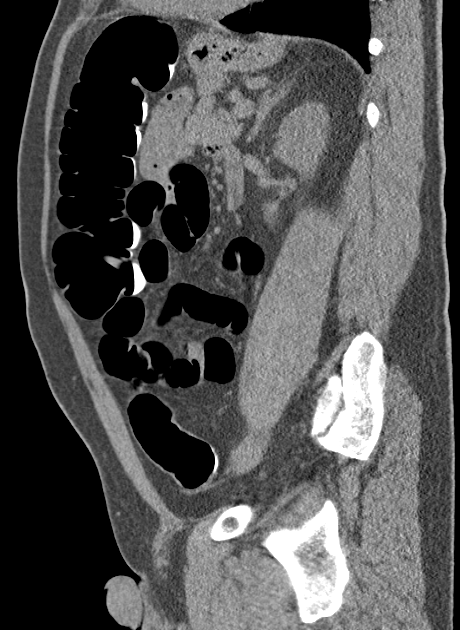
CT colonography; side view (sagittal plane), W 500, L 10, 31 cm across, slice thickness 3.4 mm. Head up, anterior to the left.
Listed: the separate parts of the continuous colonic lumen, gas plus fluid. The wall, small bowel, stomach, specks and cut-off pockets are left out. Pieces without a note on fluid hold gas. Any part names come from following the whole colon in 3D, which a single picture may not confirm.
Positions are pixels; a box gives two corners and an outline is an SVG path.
Patient supine: fluid settles along the posterior wall.
The plane lies 5 cm left of the midline. Colon lumen: 2 pieces.
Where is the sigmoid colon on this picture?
Outline M141 395L153 396L168 412L170 424L186 437L208 446L213 465L199 484L185 485L174 470L155 460L137 437L129 407Z, 2.8 cm wide, gas, with bright residue at its wall.
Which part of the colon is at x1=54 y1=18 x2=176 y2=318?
Left colic (splenic) flexure running into the transverse colon, 4.0 cm wide, a little fluid, tagged (690 HU), up to 9 mm deep, fluid at x1=140 y1=99 x2=146 y2=121, x1=130 y1=224 x2=138 y2=248 and x1=131 y1=263 x2=144 y2=293.